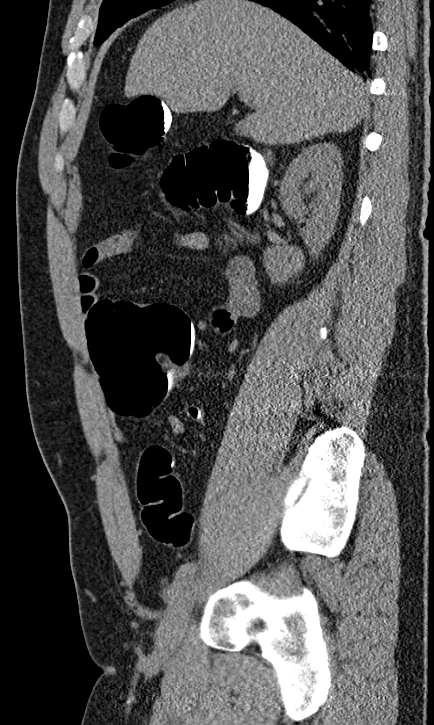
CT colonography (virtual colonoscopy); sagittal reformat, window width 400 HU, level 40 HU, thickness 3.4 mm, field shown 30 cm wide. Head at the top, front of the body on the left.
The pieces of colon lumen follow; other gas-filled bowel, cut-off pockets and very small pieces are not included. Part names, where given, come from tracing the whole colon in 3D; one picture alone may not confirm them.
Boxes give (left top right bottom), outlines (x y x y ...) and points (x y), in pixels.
Patient supine: fluid settles along the back wall.
The plane lies 5 cm right of the midline. Colon lumen: 4 pieces.
1. Cecum: (86 302 189 413); 4.5 cm wide; a little fluid, contrast-tagged, about 260 HU, up to 7 mm deep, fluid at (165 374 174 391).
2. Transverse colon: (100 97 170 144); 2.8 cm wide; fluid fills about 10%, tagged bright, near 960 HU, up to 8 mm deep, fluid at (160 102 170 131).
3. Sigmoid colon: outline (152 448 164 450 170 461 168 471 157 473 153 477 157 480 174 478 179 486 179 506 169 512 165 520 171 521 180 515 187 515 191 522 186 537 177 543 154 536 143 520 142 514 146 508 161 506 168 500 161 497 144 502 139 497 138 481 142 459); 1.8 cm wide; filled with gas.
4. Right colic (hepatic) flexure: (163 142 267 211); 3.1 cm wide; 20% of it is fluid, tagged bright, near 520 HU, up to 17 mm deep, fluid at (243 150 267 211).